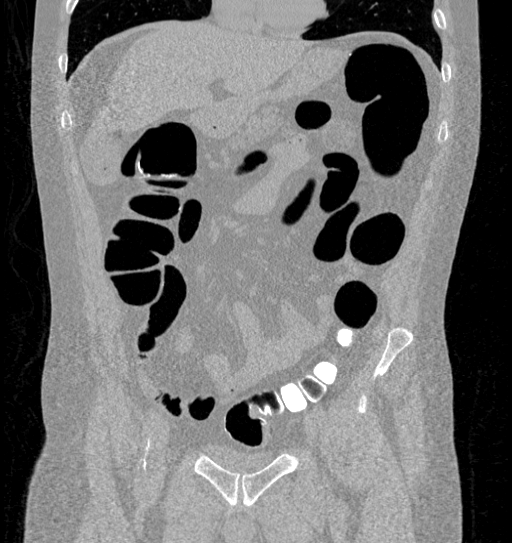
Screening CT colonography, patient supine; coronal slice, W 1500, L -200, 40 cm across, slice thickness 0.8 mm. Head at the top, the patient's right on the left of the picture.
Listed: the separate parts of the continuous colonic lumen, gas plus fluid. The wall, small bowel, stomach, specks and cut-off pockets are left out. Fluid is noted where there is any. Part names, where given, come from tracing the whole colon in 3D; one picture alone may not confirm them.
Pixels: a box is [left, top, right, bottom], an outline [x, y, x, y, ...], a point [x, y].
10 separate pieces of colon lumen.
| Part | Side | Place | Width | Content |
| --- | --- | --- | --- | --- |
| ascending colon | on the patient's right | [105, 220, 173, 270] | 2.6 cm | gas |
| upper cecum or lowest ascending colon | on the patient's right | [111, 270, 159, 304] | 2.4 cm | gas |
| right colic (hepatic) flexure | on the patient's right | [122, 123, 195, 175] | 3.9 cm | gas-filled; some tagged residue lies along the wall |
| ascending colon near the right colic (hepatic) flexure | on the patient's right | [130, 195, 178, 218] | 1.8 cm | gas |
| ascending colon near the right colic (hepatic) flexure | on the patient's right | [148, 180, 185, 188] | 0.5 cm | gas |
| sigmoid colon | near the midline | outline [323, 362, 333, 365, 336, 372, 333, 381, 325, 385, 318, 400, 308, 401, 298, 411, 285, 409, 264, 413, 248, 406, 249, 418, 259, 420, 261, 440, 259, 444, 249, 445, 235, 439, 226, 427, 227, 414, 234, 406, 250, 401, 255, 395, 278, 393, 282, 386, 312, 375, 314, 368] | 2.2 cm | about 60% fluid, contrast-tagged, about 1230 HU, fluid at outline [323, 362, 335, 367, 334, 379, 325, 385, 318, 400, 308, 401, 304, 408, 289, 410, 279, 409, 273, 405, 271, 408, 276, 410, 274, 412, 261, 412, 246, 404, 249, 404, 249, 401, 256, 401, 259, 404, 260, 398, 268, 402, 271, 399, 273, 402, 273, 394, 278, 393, 282, 386, 297, 384, 307, 375, 312, 375, 314, 368] |
| sigmoid-descending junction | on the patient's left | [335, 281, 376, 327] | 3.2 cm | gas |
| sigmoid colon | on the patient's left | [338, 329, 352, 345] | 1.1 cm | filled with fluid, contrast-tagged, about 1620 HU |
| descending colon running into the splenic flexure | on the patient's left | [345, 44, 428, 174] | 4.5 cm | gas |
| descending colon | on the patient's left | [350, 213, 404, 263] | 3.5 cm | gas |